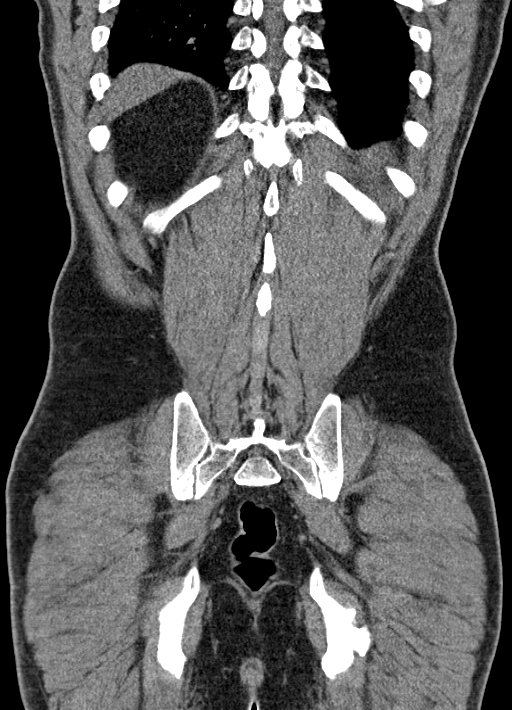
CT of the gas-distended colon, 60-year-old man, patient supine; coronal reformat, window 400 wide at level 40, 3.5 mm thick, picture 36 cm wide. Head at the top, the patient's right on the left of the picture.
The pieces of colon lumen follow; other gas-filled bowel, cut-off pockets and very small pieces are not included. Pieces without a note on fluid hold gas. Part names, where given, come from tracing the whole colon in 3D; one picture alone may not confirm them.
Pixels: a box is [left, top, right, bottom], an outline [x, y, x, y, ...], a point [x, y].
2 separate pieces of colon lumen.
Colonic loop, near the midline, at outline [245, 505, 251, 505, 256, 511, 261, 513, 270, 513, 275, 533, 273, 541, 264, 550, 254, 549, 241, 554, 236, 552, 234, 548, 237, 540, 248, 534, 242, 517]: 1.9 cm wide. Rectum, near the midline, at [239, 561, 269, 587]: 1.5 cm wide.